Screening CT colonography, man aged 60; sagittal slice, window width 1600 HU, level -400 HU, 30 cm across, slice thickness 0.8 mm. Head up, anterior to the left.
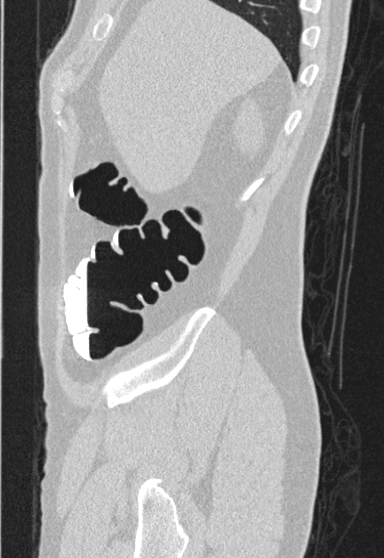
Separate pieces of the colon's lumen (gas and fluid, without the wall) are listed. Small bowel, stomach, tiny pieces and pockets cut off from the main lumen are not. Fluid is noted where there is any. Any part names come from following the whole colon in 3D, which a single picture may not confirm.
In pixels: boxes by their left, top, right and bottom edges, outlines as x,y pairs in turn, points as (x, y).
The fluid lies against the front wall of the bowel, so the patient is prone (lying on the front).
The plane lies 11 cm right of the midline. 3 separate pieces of colon lumen.
| Part | Place | Width | Content |
| --- | --- | --- | --- |
| stretch from the ascending colon to the cecum | outline (174,210,200,234,201,258,191,263,178,254,187,274,176,281,166,268,170,286,162,290,151,282,157,294,153,303,140,292,135,295,140,308,109,300,112,307,138,314,141,331,103,356,83,356,72,333,83,330,66,322,69,277,100,242,122,256,123,229,136,228,144,240,142,227,155,220,167,240,171,229,163,216) | 3.9 cm | about 20% fluid, tagged bright, near 1660 HU, fluid at (l=64, t=246, r=96, b=358) |
| transverse colon | outline (104,163,112,164,117,171,117,175,107,184,113,186,124,177,126,182,121,189,126,191,132,188,144,203,146,210,138,224,108,223,80,207,81,189,75,194,75,178) | 2.8 cm | gas, with bright residue at its wall |
| ascending colon | (l=186, t=208, r=199, b=221) | 0.6 cm | gas |